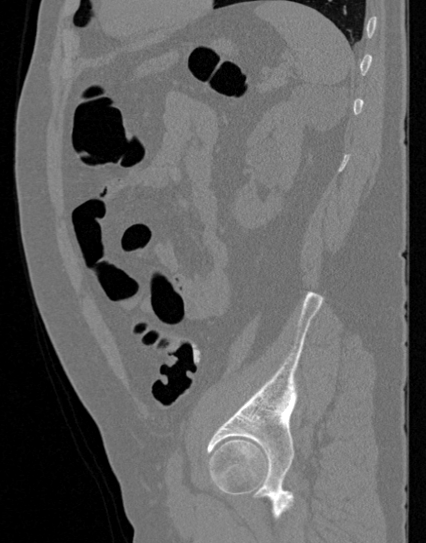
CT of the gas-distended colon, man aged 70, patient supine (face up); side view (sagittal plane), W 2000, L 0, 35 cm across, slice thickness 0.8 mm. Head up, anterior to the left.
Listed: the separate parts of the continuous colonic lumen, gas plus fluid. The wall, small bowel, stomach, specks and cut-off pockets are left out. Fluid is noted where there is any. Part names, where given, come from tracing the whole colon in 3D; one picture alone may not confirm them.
Boxes give (left top right bottom), outlines (x y x y ...) and points (x y), in pixels.
The plane lies 7 cm left of the midline. The open lumen of the colon shows in 6 places.
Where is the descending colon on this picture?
Descending colon running into the left colic (splenic) flexure, (189 48 218 80), 2.2 cm wide; (210 61 245 96), 2.4 cm wide.
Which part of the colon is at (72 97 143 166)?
Transverse colon, 4.0 cm wide.
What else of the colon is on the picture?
Transverse colon, (84 87 102 96), 0.8 cm wide.
Sigmoid-descending junction, (143 331 157 343), 0.9 cm wide.
Sigmoid colon near the descending colon, outline (183 344 195 345 198 351 198 360 193 364 195 370 185 370 185 375 190 379 189 385 169 404 163 404 154 396 152 392 153 385 158 380 163 385 168 384 168 376 162 373 160 369 163 365 171 368 176 364 179 359 173 354), 1.7 cm wide, fluid fills about 5%, tagged (500 HU), up to 7 mm deep, fluid at (191 345 198 363).